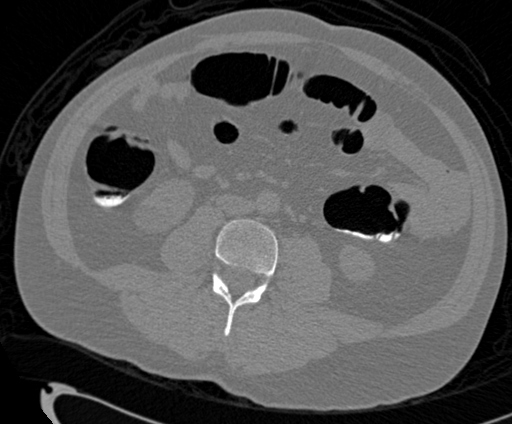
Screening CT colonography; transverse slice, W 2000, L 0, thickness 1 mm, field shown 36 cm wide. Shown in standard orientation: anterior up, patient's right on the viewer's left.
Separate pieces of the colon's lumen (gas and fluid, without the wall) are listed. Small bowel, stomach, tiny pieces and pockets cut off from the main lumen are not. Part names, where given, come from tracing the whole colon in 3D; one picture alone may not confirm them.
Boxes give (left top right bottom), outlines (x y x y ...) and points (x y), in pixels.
Patient supine: fluid settles along the posterior wall.
Height: about 2 cm above the iliac crests. Colon lumen: 5 pieces.
1. Ascending colon, on the patient's right: (87 136 153 189); 3.1 cm wide; gas only.
2. Ascending colon, on the patient's right: (95 191 126 207); 1.1 cm wide; about 85% fluid, tagged bright, near 820 HU, up to 10 mm deep, fluid at (95 194 126 207).
3. Transverse colon, near the midline: (192 53 275 104); 3.4 cm wide; gas-filled, no fluid.
4. Transverse colon, on the patient's left: outline (280 61 285 62 287 64 288 70 282 88 280 91 273 94 273 88); 0.8 cm wide; gas only.
5. Descending colon, on the patient's left: (324 186 407 242); 3.0 cm wide; fluid fills about 10%, tagged (680 HU), fluid at (340 229 398 242).